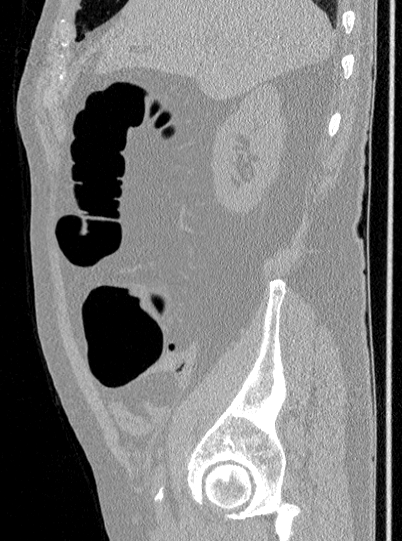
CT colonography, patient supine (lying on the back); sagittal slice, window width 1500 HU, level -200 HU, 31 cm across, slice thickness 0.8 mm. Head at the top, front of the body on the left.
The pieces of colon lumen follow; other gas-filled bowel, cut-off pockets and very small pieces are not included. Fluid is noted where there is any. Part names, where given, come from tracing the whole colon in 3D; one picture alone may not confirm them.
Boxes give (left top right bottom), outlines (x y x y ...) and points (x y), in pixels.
The plane lies 8 cm right of the midline. Colon lumen: 5 pieces.
| Part | Place | Width |
| --- | --- | --- |
| transverse colon | (56 215 120 265) | 2.6 cm |
| transverse colon running into the right colic (hepatic) flexure | (71 83 144 217) | 4.0 cm |
| cecum | (82 286 162 386) | 5.5 cm |
| upper cecum or lowest ascending colon | (153 297 162 310) | 0.6 cm |
| right colic (hepatic) flexure | (155 113 169 127) | 0.7 cm |